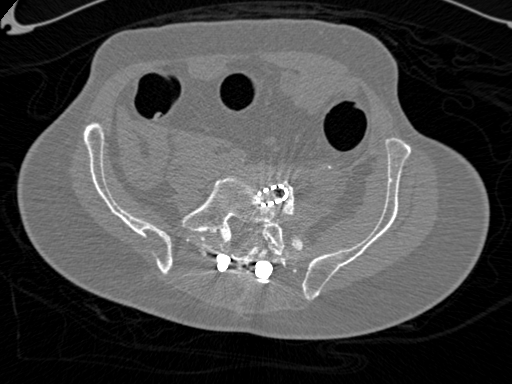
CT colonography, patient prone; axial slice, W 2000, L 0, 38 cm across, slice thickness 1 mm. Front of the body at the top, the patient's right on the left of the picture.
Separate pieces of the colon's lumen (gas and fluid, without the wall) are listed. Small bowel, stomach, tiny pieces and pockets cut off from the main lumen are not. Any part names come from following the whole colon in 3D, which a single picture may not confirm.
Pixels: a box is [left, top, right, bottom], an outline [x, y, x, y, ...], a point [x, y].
Height: about 4 cm below the top of the iliac crests. The open lumen of the colon shows in 3 places.
Sigmoid colon, on the patient's right, at [135, 74, 179, 117]: 2.5 cm wide, no fluid. Sigmoid colon, near the midline, at [221, 74, 253, 109]: 2.3 cm wide, gas only. Sigmoid-descending junction, on the patient's left, at [324, 101, 366, 150]: 3.0 cm wide, gas-filled, no fluid.